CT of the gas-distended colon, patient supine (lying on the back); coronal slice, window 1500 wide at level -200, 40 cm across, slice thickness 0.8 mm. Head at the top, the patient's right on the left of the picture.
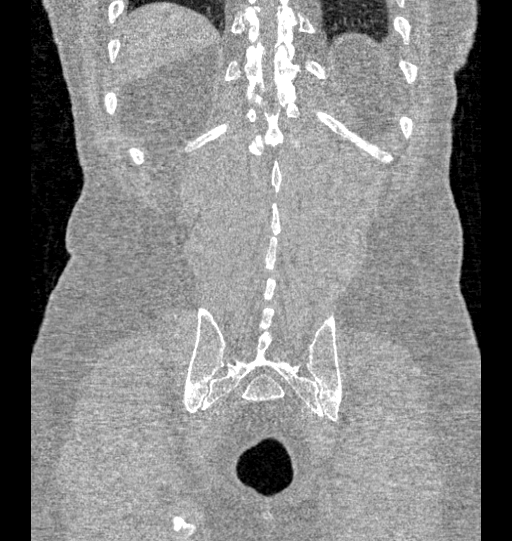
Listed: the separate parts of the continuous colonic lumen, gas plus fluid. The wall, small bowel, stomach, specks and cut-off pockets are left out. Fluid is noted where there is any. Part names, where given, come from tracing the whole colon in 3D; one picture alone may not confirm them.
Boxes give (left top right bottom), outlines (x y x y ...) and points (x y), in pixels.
One piece of colon lumen.
Rectum, near the midline, at (237 440 291 494): 3.5 cm wide.